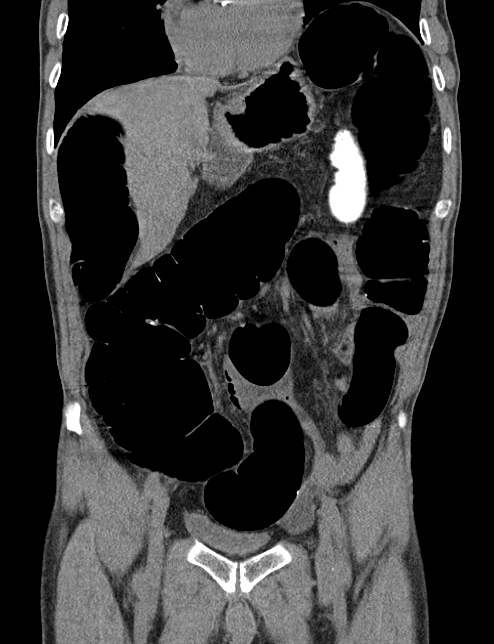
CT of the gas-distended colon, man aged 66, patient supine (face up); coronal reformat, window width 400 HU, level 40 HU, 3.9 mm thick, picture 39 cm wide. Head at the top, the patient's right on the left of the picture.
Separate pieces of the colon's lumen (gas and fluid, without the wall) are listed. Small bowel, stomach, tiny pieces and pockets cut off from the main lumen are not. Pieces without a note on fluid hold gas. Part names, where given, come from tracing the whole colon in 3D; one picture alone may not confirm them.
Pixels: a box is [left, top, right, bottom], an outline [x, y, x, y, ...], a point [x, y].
The open lumen of the colon shows in 9 places.
1. Colonic loop, on the patient's right: [58, 120, 136, 299]; 5.0 cm wide.
2. Colonic loop, across the midline: outline [268, 180, 292, 189, 297, 211, 273, 273, 265, 280, 253, 275, 257, 291, 246, 298, 234, 291, 234, 307, 215, 316, 199, 303, 200, 311, 193, 312, 203, 316, 204, 325, 192, 336, 157, 316, 143, 319, 187, 341, 189, 351, 177, 359, 196, 364, 209, 392, 211, 410, 177, 436, 176, 446, 217, 415, 238, 434, 240, 455, 195, 479, 165, 471, 166, 463, 139, 463, 132, 456, 140, 450, 112, 433, 124, 425, 105, 421, 126, 402, 104, 413, 93, 403, 90, 387, 107, 381, 89, 383, 88, 363, 95, 343, 110, 342, 92, 336, 87, 313, 106, 303, 123, 314, 109, 298, 121, 289, 129, 294, 126, 285, 145, 268, 161, 285, 154, 267, 160, 258, 168, 255, 179, 266, 172, 250, 193, 227]; 6.1 cm wide.
3. Colonic loop, across the midline: outline [272, 403, 286, 409, 299, 433, 302, 461, 298, 486, 286, 509, 274, 521, 256, 528, 230, 526, 208, 508, 206, 489, 220, 476, 241, 474, 240, 466, 256, 452, 254, 417, 261, 407]; 4.5 cm wide.
4. Colonic loop, near the midline: [230, 328, 288, 384]; 3.3 cm wide.
5. Colonic loop, on the patient's left: [300, 5, 380, 87]; 5.1 cm wide.
6. Colonic loop, on the patient's left: [329, 131, 367, 221]; 2.9 cm wide; filled with fluid, contrast-tagged, about 1150 HU.
7. Colonic loop, on the patient's left: [356, 37, 429, 180]; 4.3 cm wide.
8. Colonic loop, on the patient's left: [357, 210, 428, 276]; 4.5 cm wide.
9. Colonic loop, on the patient's left: [365, 283, 423, 312]; 2.0 cm wide.